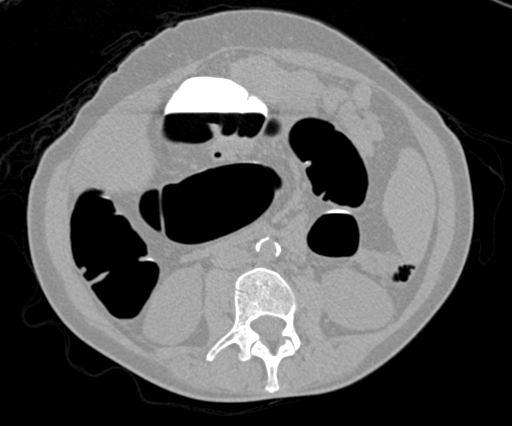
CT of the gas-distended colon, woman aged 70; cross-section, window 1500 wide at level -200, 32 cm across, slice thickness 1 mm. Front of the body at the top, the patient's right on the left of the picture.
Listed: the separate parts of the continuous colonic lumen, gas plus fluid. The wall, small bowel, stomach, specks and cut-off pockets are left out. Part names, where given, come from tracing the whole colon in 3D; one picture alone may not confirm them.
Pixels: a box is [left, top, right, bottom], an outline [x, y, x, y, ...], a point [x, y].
The fluid lies against the anterior wall of the bowel, so the patient is prone.
The slice lies about 5 cm above the iliac crests. Colon lumen: 6 pieces.
| Part | Side | Place | Width | Content |
| --- | --- | --- | --- | --- |
| colonic loop | on the patient's right | outline [94, 190, 111, 202, 112, 213, 125, 218, 144, 243, 146, 253, 137, 260, 155, 263, 158, 268, 148, 297, 131, 317, 112, 314, 92, 288, 110, 271, 87, 279, 87, 268, 79, 267, 73, 255, 72, 214, 79, 197] | 3.7 cm | filled with gas |
| colonic loop | on the patient's right | [140, 190, 160, 230] | 1.2 cm | no fluid |
| colonic loop | on the patient's right | [162, 164, 280, 243] | 4.2 cm | filled with gas |
| colonic loop | on the patient's right | [164, 77, 266, 142] | 2.9 cm | fluid fills about 55%, tagged (1040 HU), up to 24 mm deep, fluid at [166, 77, 266, 115] |
| colonic loop | on the patient's left | outline [309, 118, 329, 123, 355, 148, 367, 180, 359, 205, 325, 200, 325, 190, 319, 194, 313, 191, 306, 171, 312, 161, 301, 160, 290, 144, 293, 126] | 3.2 cm | no fluid |
| colonic loop | on the patient's left | [307, 209, 358, 256] | 2.8 cm | 5% of it is fluid, tagged bright, near 840 HU, up to 3 mm deep, fluid at [328, 209, 345, 213] |